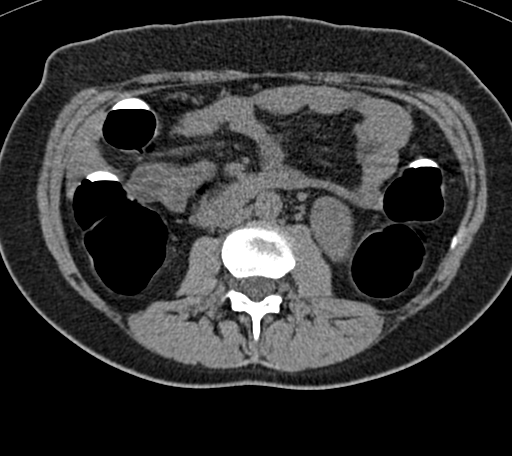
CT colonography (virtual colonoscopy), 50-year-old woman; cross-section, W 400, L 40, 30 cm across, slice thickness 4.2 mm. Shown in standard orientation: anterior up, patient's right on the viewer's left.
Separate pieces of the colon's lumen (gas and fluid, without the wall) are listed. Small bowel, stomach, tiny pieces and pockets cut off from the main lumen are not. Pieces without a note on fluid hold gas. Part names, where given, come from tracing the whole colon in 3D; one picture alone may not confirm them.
Pixels: a box is [left, top, right, bottom], an outline [x, y, x, y, ...], a point [x, y].
Position: prone (face down), as the fluid layers on the anterior side.
The slice lies about 6 cm above the iliac crests. Colon lumen: 5 pieces.
1. Ascending colon, on the patient's right: outline [98, 172, 110, 174, 115, 178, 115, 182, 123, 193, 122, 198, 86, 226, 77, 217, 75, 197, 83, 182, 87, 181, 91, 174]; 2.2 cm wide; 15% of it is fluid, contrast-tagged, about 1060 HU, up to 7 mm deep, fluid at [87, 172, 115, 183].
2. Ascending colon, on the patient's right: [86, 203, 163, 292]; 3.7 cm wide.
3. Transverse colon, on the patient's right: [104, 99, 153, 147]; 2.6 cm wide; about 15% fluid, tagged (1170 HU), up to 8 mm deep, fluid at [113, 99, 148, 111].
4. Descending colon, on the patient's left: [354, 226, 422, 295]; 3.3 cm wide.
5. Transverse colon, on the patient's left: [385, 160, 441, 219]; 2.5 cm wide; about 5% fluid, contrast-tagged, about 1080 HU, up to 5 mm deep, fluid at [412, 160, 435, 168].